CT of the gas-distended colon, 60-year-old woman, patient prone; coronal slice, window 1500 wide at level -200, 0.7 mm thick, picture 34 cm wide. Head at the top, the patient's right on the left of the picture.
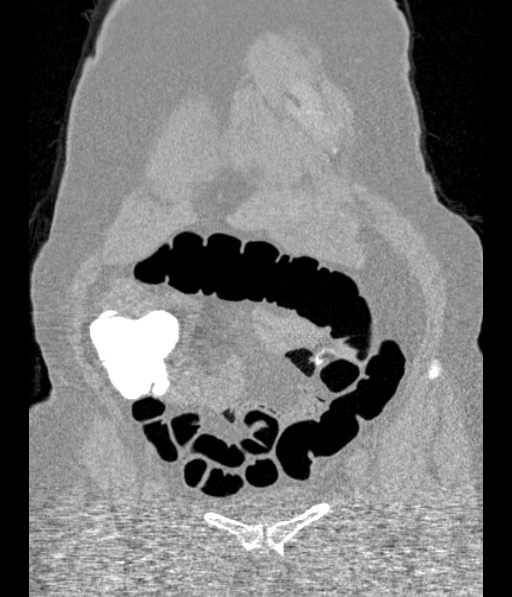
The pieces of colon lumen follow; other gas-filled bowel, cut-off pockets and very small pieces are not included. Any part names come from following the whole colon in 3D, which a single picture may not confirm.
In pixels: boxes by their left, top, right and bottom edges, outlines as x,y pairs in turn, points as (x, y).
Colon lumen: 4 pieces.
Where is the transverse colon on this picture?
Across the midline, outline (182,233,197,235,203,247,215,234,234,237,240,254,249,242,265,242,277,250,276,263,283,255,288,262,305,256,317,261,317,271,345,275,369,313,364,357,347,341,353,334,334,337,331,325,318,325,276,300,225,299,200,287,184,292,169,284,168,274,158,283,136,278,139,262,164,244,172,249), 3.5 cm wide, filled with gas; on the patient's left, (l=321, t=360, r=358, b=391), 1.9 cm wide, filled with gas.
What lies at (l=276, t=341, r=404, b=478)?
Sigmoid colon near the descending colon, 2.4 cm wide, no fluid.
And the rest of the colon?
Cecum, on the patient's right, (l=91, t=311, r=177, b=397), 4.2 cm wide, fluid-filled, almost no gas, tagged bright, near 1100 HU.